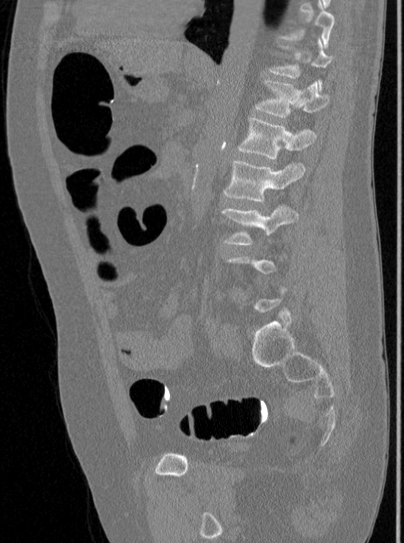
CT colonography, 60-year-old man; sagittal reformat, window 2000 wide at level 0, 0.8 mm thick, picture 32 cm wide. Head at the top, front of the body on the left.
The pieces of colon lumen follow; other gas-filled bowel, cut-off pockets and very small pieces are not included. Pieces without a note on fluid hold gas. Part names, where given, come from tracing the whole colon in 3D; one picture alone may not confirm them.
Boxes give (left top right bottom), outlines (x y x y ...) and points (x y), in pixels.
Position: supine (lying on the back), as the fluid layers on the posterior side.
The plane lies 2 cm left of the midline. Colon lumen: 4 pieces.
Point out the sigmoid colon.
(130 379 169 417), 2.5 cm wide, about 15% fluid, tagged bright, near 820 HU, up to 9 mm deep, fluid at (159 386 169 409); (181 416 189 434), 0.6 cm wide; (192 399 267 439), 2.4 cm wide, fluid fills about 10%, tagged bright, near 1560 HU, up to 8 mm deep, fluid at (258 401 267 423).
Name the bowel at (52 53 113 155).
Transverse colon, 4.2 cm wide.